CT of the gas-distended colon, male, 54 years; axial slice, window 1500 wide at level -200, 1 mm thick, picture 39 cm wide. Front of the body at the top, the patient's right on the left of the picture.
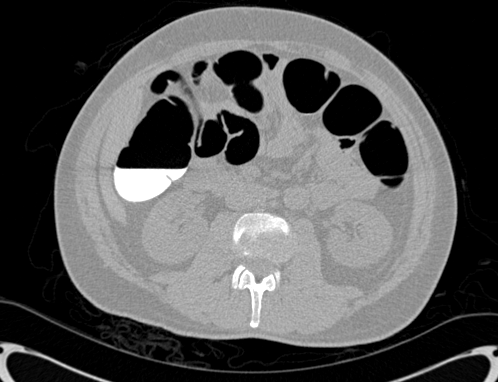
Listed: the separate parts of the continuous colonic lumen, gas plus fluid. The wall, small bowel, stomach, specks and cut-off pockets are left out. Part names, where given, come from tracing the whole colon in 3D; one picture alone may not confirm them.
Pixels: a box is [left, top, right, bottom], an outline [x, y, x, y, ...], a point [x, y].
Position: supine, as the fluid layers on the back side.
The slice lies about 6 cm above the top of the iliac crests. Colon lumen: 6 pieces.
1. Colonic loop, on the patient's right: [116, 97, 192, 202]; 4.7 cm wide; about 30% fluid, tagged bright, near 840 HU, up to 29 mm deep, fluid at [116, 166, 185, 202].
2. Colonic loop, near the midline: outline [236, 51, 249, 52, 260, 62, 259, 74, 248, 82, 260, 94, 262, 103, 258, 110, 250, 111, 241, 106, 233, 91, 236, 84, 234, 82, 226, 83, 214, 69, 214, 64, 218, 64, 220, 58]; 2.6 cm wide; no fluid.
3. Colonic loop, on the patient's left: [283, 59, 339, 112]; 3.2 cm wide; filled with gas.
4. Colonic loop, on the patient's left: [323, 85, 381, 134]; 3.4 cm wide; filled with gas.
5. Colonic loop, on the patient's left: [360, 121, 407, 175]; 3.4 cm wide; gas only.
6. Colonic loop, on the patient's left: [381, 178, 401, 186]; 0.6 cm wide; gas only.